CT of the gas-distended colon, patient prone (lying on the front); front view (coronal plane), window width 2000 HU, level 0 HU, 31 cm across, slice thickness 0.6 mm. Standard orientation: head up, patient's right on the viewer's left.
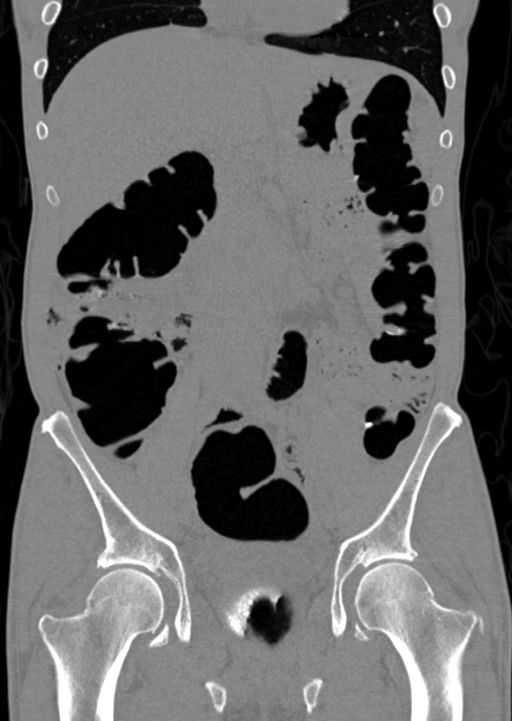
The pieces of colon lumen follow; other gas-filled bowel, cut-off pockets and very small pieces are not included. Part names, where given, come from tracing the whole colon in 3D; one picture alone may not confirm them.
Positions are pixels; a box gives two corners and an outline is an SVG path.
The open lumen of the colon shows in 11 places.
Right colic (hepatic) flexure running into the ascending colon, on the patient's right, at outline M193 151L204 156L212 169L214 209L209 218L202 209L195 211L202 223L196 235L178 224L186 244L172 268L160 275H143L138 257L133 255L132 275L121 274L118 258L112 262V273L110 257L98 277L84 271L60 273L59 254L87 219L109 203L125 210V193L132 184L142 181L150 186L149 173L159 168L173 175L176 169L170 160Z: 3.5 cm wide, gas only. Upper cecum or lowest ascending colon, on the patient's right, at outline M86 317L108 319V331L132 332L119 338L120 343L156 340L166 354L153 360L152 367L156 370L168 362L175 366L159 414L139 431L105 445L97 444L87 433L78 412L91 405L72 393L66 374L67 362L88 359L100 345H70L75 327Z: 4.6 cm wide, no fluid. Ascending colon, on the patient's right, at x1=69 y1=280 x2=108 y2=291: 0.6 cm wide, gas-filled, no fluid. Cecum, on the patient's right, at x1=117 y1=441 x2=140 y2=457: 0.6 cm wide, filled with gas. Sigmoid colon near the rectum, near the midline, at x1=192 y1=426 x2=307 y2=539: 3.5 cm wide, filled with gas. Rectum, near the midline, at x1=228 y1=615 x2=242 y2=633: 0.8 cm wide, filled with fluid, tagged bright, near 1000 HU. Rectum, near the midline, at outline M280 598L283 606V609L281 610L287 617L285 618L287 621L283 624L287 627L281 631L276 640L270 642L265 637L266 635L263 631L254 629L251 622V611L259 601H267L272 612L275 614L277 612V604Z: 1.5 cm wide, gas-filled; some tagged residue lies along the wall. Descending colon running into the splenic flexure, on the patient's left, at outline M387 76L402 78L409 91L404 111L406 128L400 135L411 156L404 165L415 167L420 175L409 184L423 183L427 190L425 208L410 209L406 214L423 216L419 231L398 226L384 230V223L396 226L400 216L392 210L386 214L373 212L366 198L376 188L371 185L363 191L358 184L360 175L354 172L355 146L367 140L364 136L354 137L352 125L357 116L369 114L366 100Z: 3.0 cm wide, filled with gas. Sigmoid-descending junction, on the patient's left, at outline M402 411L412 416L414 423L411 431L396 443L394 449L387 457L378 458L368 453L364 444L366 430L372 428L374 425H379L380 422L390 421L392 424H395L399 413Z: 1.9 cm wide, filled with gas. Sigmoid-descending junction, on the patient's left, at x1=366 y1=408 x2=383 y2=420: 0.7 cm wide, gas only. Transverse colon, on the patient's left, at outline M409 244L422 246L426 257L417 262L408 261V273L412 275L420 267L429 266L434 276L433 295L424 292L420 295L424 301L423 312L432 316L434 322V333L422 340L426 346L433 347V356L421 367H415L409 359L376 360L370 347L384 332L391 336L407 333L402 325L384 321L385 316L392 314L404 316L406 302L400 300L383 307L372 287L381 272L395 269L388 258L394 250Z: 1.9 cm wide, gas-filled; some tagged residue lies along the wall.